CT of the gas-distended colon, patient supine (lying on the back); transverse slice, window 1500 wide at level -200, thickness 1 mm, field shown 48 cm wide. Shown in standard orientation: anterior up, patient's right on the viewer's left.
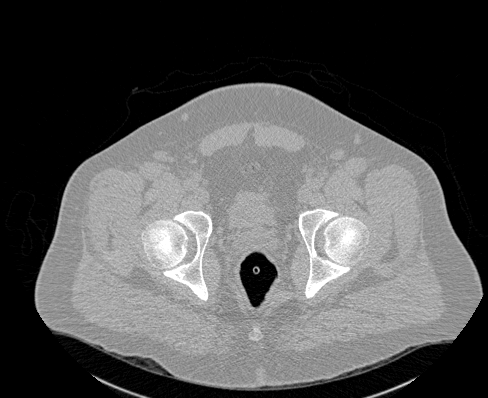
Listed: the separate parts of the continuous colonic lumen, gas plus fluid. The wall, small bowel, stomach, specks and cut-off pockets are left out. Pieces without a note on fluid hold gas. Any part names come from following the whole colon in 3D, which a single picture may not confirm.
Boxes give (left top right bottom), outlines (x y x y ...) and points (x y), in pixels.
The slice lies about 15 cm below the iliac crests. One piece of colon lumen.
1. Rectum, near the midline: outline (253 253 263 255 274 266 276 271 276 275 264 293 263 298 259 304 255 306 250 301 240 274 241 264 246 257); 3.3 cm wide.